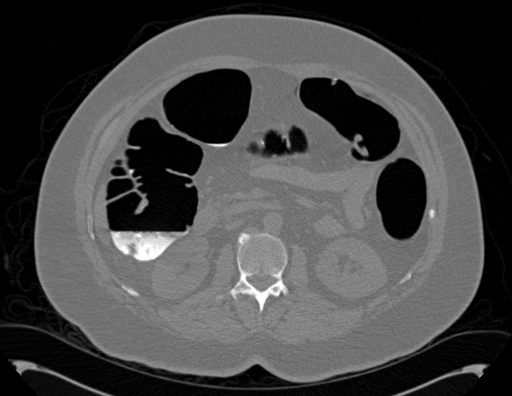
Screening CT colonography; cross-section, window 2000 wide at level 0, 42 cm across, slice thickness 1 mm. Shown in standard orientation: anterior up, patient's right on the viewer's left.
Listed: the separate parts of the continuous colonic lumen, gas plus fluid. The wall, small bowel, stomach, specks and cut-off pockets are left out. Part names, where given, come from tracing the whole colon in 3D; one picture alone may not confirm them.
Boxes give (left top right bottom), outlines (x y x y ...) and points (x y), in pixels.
The fluid lies against the posterior wall of the bowel, so the patient is supine (face up).
The slice lies about 9 cm above the top of the iliac crests. Colon lumen: 8 pieces.
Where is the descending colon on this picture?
On the patient's left, (376 159 425 238), 4.1 cm wide, gas-filled, no fluid.
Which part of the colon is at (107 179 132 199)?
Ascending colon, 1.2 cm wide, gas-filled, no fluid.
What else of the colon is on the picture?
Stretch from the transverse colon to the ascending colon, on the patient's right, outline (147 118 155 120 166 133 199 146 202 155 192 174 164 168 168 173 190 179 184 186 194 186 196 190 196 209 191 224 185 225 187 233 157 257 139 260 115 245 107 205 130 193 140 198 134 215 149 204 147 193 138 188 143 184 137 181 142 176 133 175 135 169 129 166 126 154 128 149 141 148 130 144 128 138 133 126), 3.8 cm wide, fluid fills about 20%, tagged bright, near 770 HU, up to 26 mm deep, fluid at (110 229 187 260).
Ascending colon, on the patient's right, (112 167 124 175), 0.7 cm wide, gas-filled, no fluid.
Transverse colon, on the patient's right, (164 69 250 147), 5.7 cm wide, a little fluid, contrast-tagged, about 600 HU, up to 4 mm deep, fluid at (209 143 227 147).
Transverse colon, near the midline, outline (271 131 280 138 282 143 284 141 285 142 285 146 289 152 286 150 279 153 269 153 267 151 264 151 266 147 266 136), 1.3 cm wide, gas-filled, no fluid.
Transverse colon, on the patient's left, (290 127 306 150), 1.2 cm wide, no fluid.
Transverse colon, on the patient's left, outline (311 78 330 79 332 86 338 80 342 81 357 96 384 109 397 122 399 136 395 147 374 160 355 157 353 150 362 157 369 156 366 146 358 143 363 136 356 132 349 139 302 101 301 84), 3.2 cm wide, gas only.